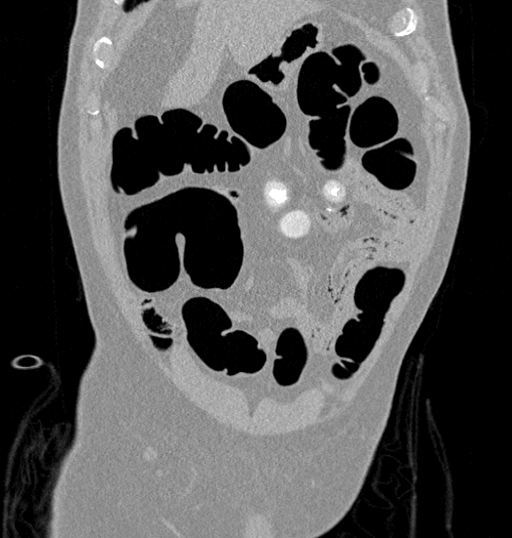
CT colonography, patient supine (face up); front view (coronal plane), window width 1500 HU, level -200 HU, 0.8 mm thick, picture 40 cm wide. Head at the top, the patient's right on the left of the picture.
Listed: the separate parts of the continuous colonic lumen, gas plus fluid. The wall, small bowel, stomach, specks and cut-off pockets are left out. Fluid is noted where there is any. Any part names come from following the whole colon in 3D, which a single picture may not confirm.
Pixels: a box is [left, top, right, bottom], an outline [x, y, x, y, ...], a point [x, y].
13 separate pieces of colon lumen.
1. Transverse colon near the right colic (hepatic) flexure, on the patient's right: outline [177, 109, 200, 119, 197, 133, 211, 125, 216, 129, 214, 139, 222, 131, 231, 144, 233, 136, 238, 138, 249, 160, 243, 165, 239, 163, 235, 170, 229, 170, 225, 160, 223, 170, 214, 163, 211, 171, 205, 168, 202, 172, 194, 171, 189, 162, 184, 162, 177, 173, 164, 174, 158, 170, 151, 186, 135, 193, 127, 194, 118, 184, 117, 191, 111, 176, 115, 135, 129, 128, 130, 135, 137, 140, 138, 119, 153, 116, 162, 125, 163, 114]; 3.6 cm wide.
2. Stretch from the ascending colon to the cecum, on the patient's right: [124, 188, 242, 291]; 4.5 cm wide.
3. Sigmoid colon, on the patient's right: outline [198, 297, 216, 303, 229, 319, 230, 326, 219, 333, 221, 336, 242, 331, 256, 340, 256, 348, 262, 350, 265, 356, 258, 370, 228, 374, 226, 367, 214, 369, 197, 354, 187, 338, 188, 329, 182, 311, 187, 301]; 3.1 cm wide.
4. Transverse colon, near the midline: [223, 80, 285, 148]; 3.7 cm wide.
5. Transverse colon, near the midline: [263, 178, 287, 208]; 1.8 cm wide; fluid-filled, almost no gas, tagged (470 HU).
6. Sigmoid colon, near the midline: [273, 328, 305, 384]; 2.1 cm wide.
7. Transverse colon, on the patient's left: [280, 210, 310, 237]; 2.1 cm wide; fluid-filled, almost no gas, tagged (330 HU).
8. Left colic (splenic) flexure running into the transverse colon, on the patient's left: outline [347, 45, 359, 50, 364, 58, 357, 66, 360, 85, 352, 95, 335, 82, 331, 85, 346, 99, 335, 107, 348, 106, 349, 112, 342, 137, 342, 160, 336, 168, 328, 168, 322, 163, 325, 159, 317, 154, 320, 150, 312, 148, 309, 138, 310, 121, 321, 117, 301, 109, 298, 79, 304, 61, 317, 52, 326, 53, 341, 66, 333, 50]; 2.9 cm wide.
9. Transverse colon, on the patient's left: [323, 179, 344, 201]; 1.5 cm wide; fluid-filled, almost no gas, tagged (320 HU).
10. Sigmoid colon near the descending colon, on the patient's left: outline [376, 267, 399, 270, 404, 277, 403, 284, 390, 300, 369, 352, 357, 363, 356, 370, 347, 377, 339, 377, 334, 374, 333, 367, 338, 364, 346, 370, 342, 361, 355, 361, 338, 355, 336, 342, 350, 320, 360, 321, 358, 315, 363, 311, 355, 302, 356, 287, 363, 276]; 2.9 cm wide.
11. Descending colon, on the patient's left: [350, 96, 397, 147]; 3.3 cm wide.
12. Left colic (splenic) flexure, on the patient's left: [362, 63, 378, 83]; 1.1 cm wide.
13. Descending colon, on the patient's left: [362, 138, 415, 189]; 2.7 cm wide.